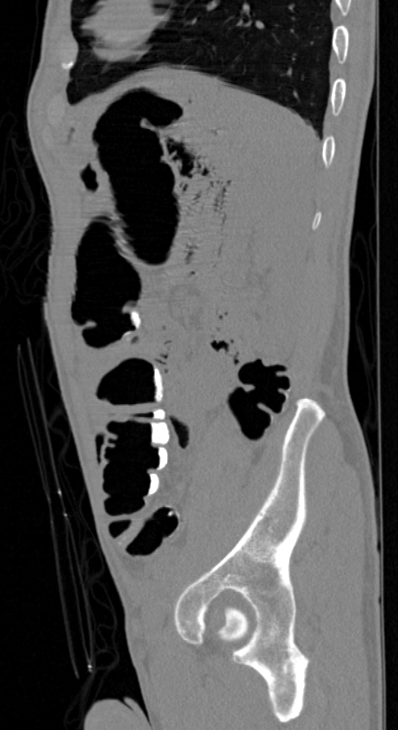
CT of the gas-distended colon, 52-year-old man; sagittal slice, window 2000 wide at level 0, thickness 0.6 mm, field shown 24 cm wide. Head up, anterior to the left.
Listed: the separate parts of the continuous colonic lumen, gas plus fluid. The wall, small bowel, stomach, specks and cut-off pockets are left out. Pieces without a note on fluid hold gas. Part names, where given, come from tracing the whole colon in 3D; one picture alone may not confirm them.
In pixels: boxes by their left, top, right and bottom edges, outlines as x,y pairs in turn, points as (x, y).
Position: supine (face up), as the fluid layers on the posterior side.
The plane lies 7 cm left of the midline. Colon lumen: 7 pieces.
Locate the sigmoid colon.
(l=97, t=358, r=162, b=403), 2.7 cm wide, 10% of it is fluid, tagged (1050 HU), up to 6 mm deep, fluid at (l=153, t=369, r=162, b=399); (l=103, t=421, r=168, b=514), 2.8 cm wide, fluid fills about 15%, tagged (1220 HU), up to 12 mm deep, fluid at (l=150, t=422, r=168, b=444), (l=157, t=447, r=166, b=468) and (l=146, t=473, r=158, b=494); (l=109, t=520, r=129, b=536), 0.7 cm wide; outline (163,507,169,508,168,511,171,512,170,515,176,518,177,523,173,530,168,535,163,535,160,543,149,553,136,554,128,552,128,546,145,526,146,521,152,520,155,512), 1.4 cm wide.
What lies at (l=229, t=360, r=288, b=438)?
Descending colon near the sigmoid colon, 1.6 cm wide.
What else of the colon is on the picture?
Transverse colon, outline (94,222,110,229,112,244,136,272,140,285,137,299,125,301,120,309,122,314,129,315,134,329,98,347,87,343,83,335,84,330,93,329,97,323,89,318,79,324,72,317,78,288,76,257,85,232), 3.4 cm wide, gas, with bright residue at its wall.
Left colic (splenic) flexure running into the transverse colon, outline (140,89,177,104,181,110,177,118,165,125,152,124,145,116,139,120,141,128,155,133,162,151,159,162,167,164,173,176,171,193,177,221,166,256,156,264,138,257,129,243,133,239,124,230,128,226,117,209,110,175,100,161,99,143,93,135,111,104), 3.5 cm wide.